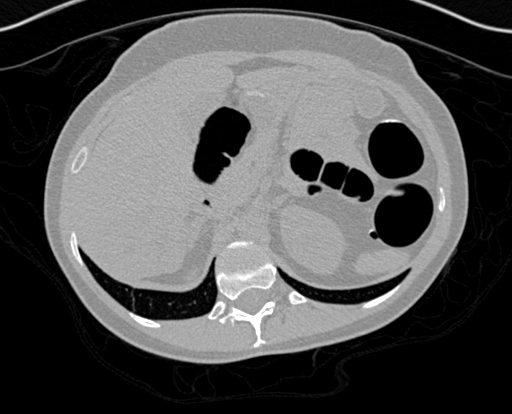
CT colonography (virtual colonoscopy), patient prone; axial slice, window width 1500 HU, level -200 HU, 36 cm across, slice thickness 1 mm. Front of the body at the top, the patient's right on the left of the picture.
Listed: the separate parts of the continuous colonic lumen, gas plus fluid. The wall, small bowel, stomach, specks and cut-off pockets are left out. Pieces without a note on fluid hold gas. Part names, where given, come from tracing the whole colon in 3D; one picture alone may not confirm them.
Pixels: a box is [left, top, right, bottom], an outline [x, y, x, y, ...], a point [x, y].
Level: about 12 cm above the iliac crests. 3 separate pieces of colon lumen.
Transverse colon running into the right colic (hepatic) flexure, near the midline, at outline [224, 107, 242, 114, 249, 123, 249, 129, 236, 154, 221, 152, 229, 163, 219, 170, 215, 179, 207, 182, 194, 170, 195, 156, 200, 134, 207, 120]: 2.9 cm wide. Transverse colon near the splenic flexure, on the patient's left, at [369, 123, 423, 177]: 3.5 cm wide, gas, with bright residue at its wall. Descending colon, on the patient's left, at [371, 184, 432, 246]: 3.4 cm wide.